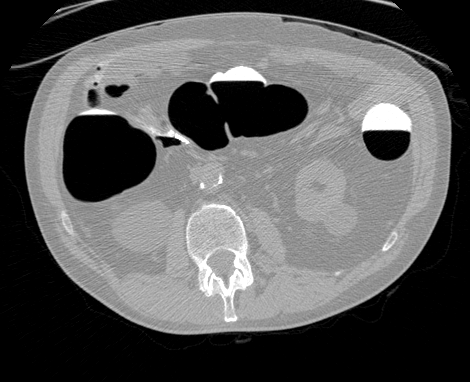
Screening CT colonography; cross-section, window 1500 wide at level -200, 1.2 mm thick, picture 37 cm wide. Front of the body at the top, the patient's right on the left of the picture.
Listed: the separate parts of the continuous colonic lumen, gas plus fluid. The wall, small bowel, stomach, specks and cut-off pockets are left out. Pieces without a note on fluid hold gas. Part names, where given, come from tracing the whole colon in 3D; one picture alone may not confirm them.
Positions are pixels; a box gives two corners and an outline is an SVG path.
The fluid lies against the anterior wall of the bowel, so the patient is prone.
Height: about 7 cm above the iliac crests. Colon lumen: 3 pieces.
Loop of colon, on the patient's right, at x1=63 y1=110 x2=155 y2=201: 6.2 cm wide, a little fluid, tagged bright, near 610 HU, up to 5 mm deep, fluid at x1=79 y1=110 x2=116 y2=115. Loop of colon, across the midline, at outline M239 66L257 72L266 81L262 83L264 88L282 85L295 90L305 100L306 113L294 126L266 135L234 136L225 121L227 143L214 149L203 148L172 124L168 112L170 99L183 84L195 82L203 84L204 92L218 104L210 80L216 73Z: 4.0 cm wide, about 10% fluid, tagged bright, near 710 HU, up to 14 mm deep, fluid at x1=210 y1=66 x2=266 y2=83. Loop of colon, on the patient's left, at x1=363 y1=103 x2=410 y2=159: 3.6 cm wide, about 50% fluid, tagged (760 HU), up to 24 mm deep, fluid at x1=363 y1=103 x2=410 y2=133.